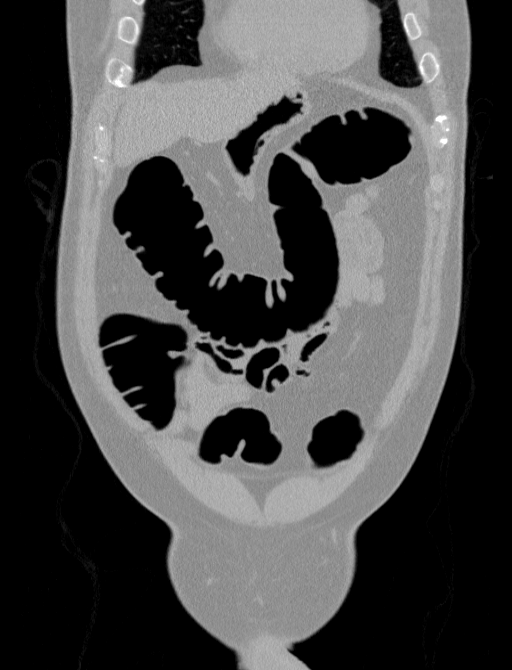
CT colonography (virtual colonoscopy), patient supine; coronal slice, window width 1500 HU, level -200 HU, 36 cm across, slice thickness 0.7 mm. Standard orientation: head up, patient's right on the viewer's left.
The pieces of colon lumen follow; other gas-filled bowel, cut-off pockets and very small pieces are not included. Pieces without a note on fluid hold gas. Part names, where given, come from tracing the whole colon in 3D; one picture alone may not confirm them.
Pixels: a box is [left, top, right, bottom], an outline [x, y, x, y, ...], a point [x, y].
Colon lumen: 5 pieces.
1. Cecum, on the patient's right: outline [116, 314, 178, 326, 186, 336, 185, 348, 165, 352, 171, 359, 182, 360, 173, 371, 171, 417, 162, 427, 156, 427, 136, 411, 145, 407, 146, 402, 131, 406, 124, 397, 143, 386, 133, 385, 120, 391, 109, 372, 113, 366, 106, 364, 103, 351, 137, 335, 125, 335, 101, 345, 101, 327]; 3.4 cm wide.
2. Transverse colon running into the hepatic flexure, across the midline: outline [278, 154, 299, 166, 320, 197, 337, 255, 334, 293, 322, 317, 306, 328, 287, 327, 277, 340, 260, 337, 254, 345, 233, 345, 225, 335, 214, 339, 202, 331, 188, 317, 189, 309, 159, 290, 156, 281, 164, 272, 144, 268, 137, 254, 145, 247, 128, 246, 132, 232, 120, 233, 115, 205, 138, 164, 168, 158, 200, 206, 202, 217, 194, 228, 206, 226, 211, 236, 203, 257, 214, 250, 221, 255, 221, 267, 207, 285, 218, 278, 219, 291, 231, 275, 239, 283, 245, 275, 262, 278, 271, 309, 273, 281, 284, 302, 282, 279, 294, 279, 285, 267, 274, 217, 283, 207, 270, 201, 269, 175]; 4.8 cm wide.
3. Sigmoid colon, near the midline: [200, 408, 280, 463]; 2.4 cm wide.
4. Transverse colon, on the patient's left: [293, 108, 410, 184]; 4.0 cm wide.
5. Sigmoid colon, on the patient's left: [308, 411, 362, 465]; 3.0 cm wide.